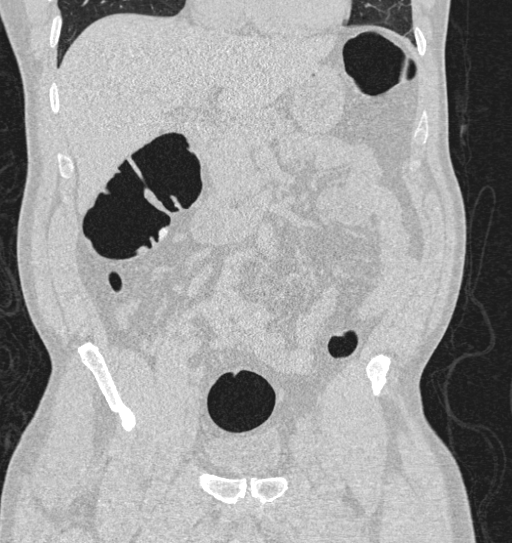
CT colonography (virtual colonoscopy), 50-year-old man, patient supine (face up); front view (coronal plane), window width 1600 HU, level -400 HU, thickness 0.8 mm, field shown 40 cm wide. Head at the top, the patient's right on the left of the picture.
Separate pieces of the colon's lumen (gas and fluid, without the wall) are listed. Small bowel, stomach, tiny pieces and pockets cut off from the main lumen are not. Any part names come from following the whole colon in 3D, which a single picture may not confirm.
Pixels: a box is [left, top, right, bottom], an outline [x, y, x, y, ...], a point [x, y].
The open lumen of the colon shows in 6 places.
| Part | Side | Place | Width | Content |
| --- | --- | --- | --- | --- |
| hepatic flexure running into the ascending colon | on the patient's right | outline [169, 133, 181, 134, 188, 145, 185, 149, 198, 162, 198, 195, 186, 208, 170, 194, 177, 209, 171, 211, 146, 184, 143, 197, 169, 217, 169, 222, 158, 229, 157, 241, 150, 235, 150, 247, 142, 244, 128, 257, 100, 254, 84, 233, 86, 214, 100, 194, 111, 193, 107, 184, 121, 172, 119, 167, 125, 160, 145, 184, 132, 155] | 4.8 cm | gas only |
| cecum | on the patient's right | [109, 273, 120, 290] | 0.8 cm | gas-filled, no fluid |
| upper rectum or lowest sigmoid colon | near the midline | [208, 371, 274, 431] | 4.2 cm | gas-filled, no fluid |
| sigmoid-descending junction | on the patient's left | [328, 332, 356, 357] | 1.5 cm | no fluid |
| left colic (splenic) flexure | on the patient's left | [343, 33, 403, 94] | 4.0 cm | gas-filled, no fluid |
| left colic (splenic) flexure | on the patient's left | [408, 61, 414, 78] | 0.5 cm | filled with gas |